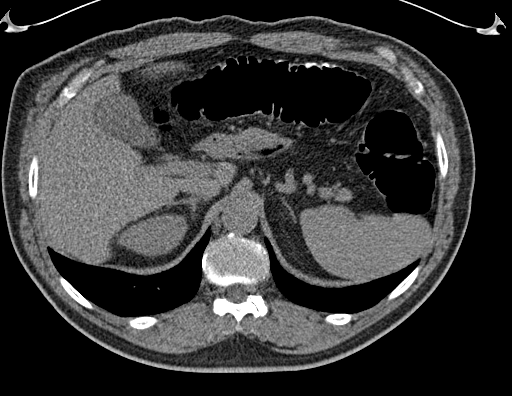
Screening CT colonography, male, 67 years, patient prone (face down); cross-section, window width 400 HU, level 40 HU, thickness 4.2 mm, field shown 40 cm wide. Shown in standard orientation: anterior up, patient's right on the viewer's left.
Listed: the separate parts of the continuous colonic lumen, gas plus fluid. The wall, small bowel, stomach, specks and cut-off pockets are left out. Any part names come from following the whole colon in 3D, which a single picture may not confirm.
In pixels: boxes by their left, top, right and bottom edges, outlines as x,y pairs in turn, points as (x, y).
Height: about 16 cm above the iliac crests. 3 separate pieces of colon lumen.
Transverse colon, across the midline, at outline (240,57,248,66,250,59,258,65,263,61,284,63,288,74,296,74,301,66,320,72,324,67,336,68,363,79,369,91,346,117,330,120,324,115,315,125,300,117,297,121,283,119,284,106,279,104,275,113,273,99,269,112,258,107,210,118,205,110,209,107,199,103,197,115,186,117,179,109,180,100,175,99,175,93,183,85,201,81,217,67,223,72,229,60,239,66): 3.9 cm wide, gas, with bright residue at its wall. Descending colon running into the splenic flexure, on the patient's left, at outline (358,156,394,161,414,158,416,159,413,163,420,167,427,162,433,172,427,208,421,211,392,208,389,204,390,195,382,191,377,184,378,177,370,176,376,170,371,168,366,173,357,159): 3.4 cm wide, gas-filled, no fluid. Splenic flexure, on the patient's left, at (l=366, t=112, r=421, b=153): 2.9 cm wide, gas only.